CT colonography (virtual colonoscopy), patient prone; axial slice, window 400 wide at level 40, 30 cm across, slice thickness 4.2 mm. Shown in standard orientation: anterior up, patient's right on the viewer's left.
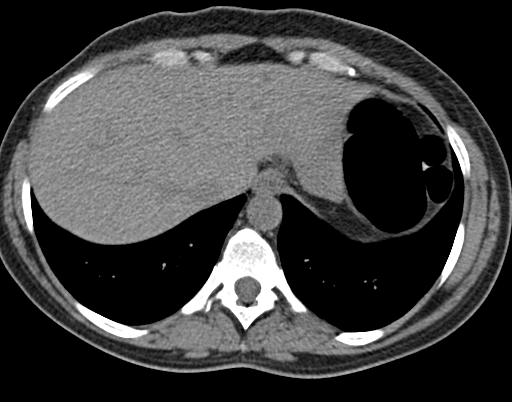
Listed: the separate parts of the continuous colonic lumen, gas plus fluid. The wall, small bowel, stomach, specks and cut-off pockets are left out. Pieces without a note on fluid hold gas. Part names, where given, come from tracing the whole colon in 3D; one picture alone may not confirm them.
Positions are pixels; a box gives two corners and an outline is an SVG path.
Level: about 20 cm above the top of the iliac crests. Colon lumen: 4 pieces.
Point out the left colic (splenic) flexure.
On the patient's left, x1=345 y1=119 x2=424 y2=229, 4.4 cm wide; on the patient's left, outline M369 103H377L386 106L390 108L394 114L365 126L354 129L353 128L355 120L359 114L358 112L361 110L360 109L362 107Z, 1.2 cm wide; on the patient's left, x1=424 y1=141 x2=443 y2=163, 1.1 cm wide; on the patient's left, x1=426 y1=167 x2=449 y2=199, 1.3 cm wide.